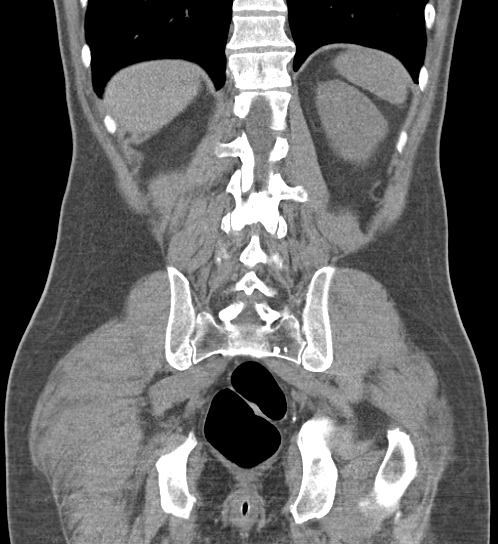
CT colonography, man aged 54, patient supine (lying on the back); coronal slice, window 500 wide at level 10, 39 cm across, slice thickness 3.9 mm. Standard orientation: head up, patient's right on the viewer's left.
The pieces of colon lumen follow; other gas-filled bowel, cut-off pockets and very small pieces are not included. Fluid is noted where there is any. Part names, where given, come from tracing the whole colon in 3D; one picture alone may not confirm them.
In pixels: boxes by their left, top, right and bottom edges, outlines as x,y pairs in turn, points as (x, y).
Colon lumen: 2 pieces.
1. Rectum, near the midline: outline (225,390,238,396,254,416,275,428,278,444,269,456,243,465,225,455,208,439,205,428,211,406,215,396); 3.9 cm wide.
2. Colonic loop, near the midline: outline (248,363,257,364,263,368,281,391,285,404,285,410,281,417,272,418,267,415,255,401,247,398,233,384,232,378,235,371); 2.6 cm wide.